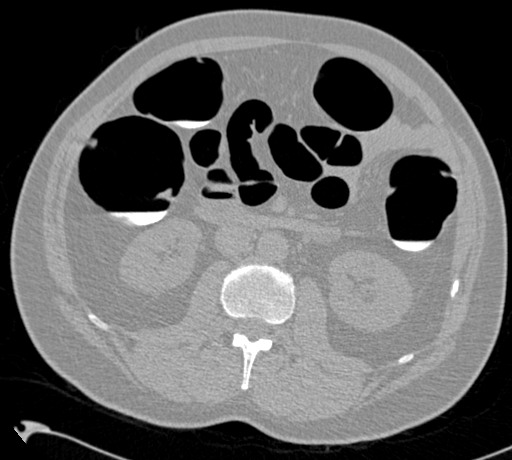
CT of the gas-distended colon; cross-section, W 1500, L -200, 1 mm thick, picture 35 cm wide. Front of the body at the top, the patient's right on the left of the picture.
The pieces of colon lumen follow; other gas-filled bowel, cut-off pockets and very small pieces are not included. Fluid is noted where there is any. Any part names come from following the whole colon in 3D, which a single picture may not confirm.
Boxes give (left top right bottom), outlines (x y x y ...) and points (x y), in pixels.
The fluid lies against the back wall of the bowel, so the patient is supine (face up).
Height: about 8 cm above the iliac crests. 4 separate pieces of colon lumen.
| Part | Side | Place | Width | Content |
| --- | --- | --- | --- | --- |
| ascending colon | on the patient's right | (79 116 183 225) | 5.5 cm | fluid fills about 5%, tagged (670 HU), up to 12 mm deep, fluid at (108 209 166 225) |
| transverse colon | on the patient's right | (134 58 221 127) | 4.4 cm | fluid fills about 5%, tagged (770 HU), up to 6 mm deep, fluid at (170 119 207 127) |
| transverse colon | on the patient's left | (314 58 392 130) | 4.1 cm | gas |
| descending colon | on the patient's left | (386 156 456 250) | 3.9 cm | fluid fills about 5%, tagged (690 HU), up to 8 mm deep, fluid at (394 239 431 250) |